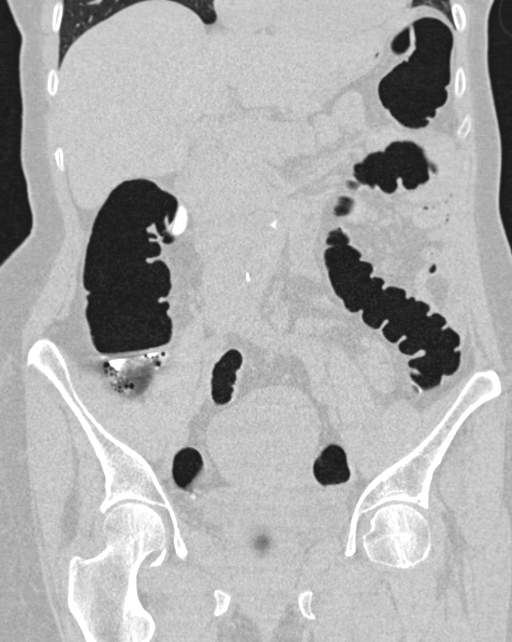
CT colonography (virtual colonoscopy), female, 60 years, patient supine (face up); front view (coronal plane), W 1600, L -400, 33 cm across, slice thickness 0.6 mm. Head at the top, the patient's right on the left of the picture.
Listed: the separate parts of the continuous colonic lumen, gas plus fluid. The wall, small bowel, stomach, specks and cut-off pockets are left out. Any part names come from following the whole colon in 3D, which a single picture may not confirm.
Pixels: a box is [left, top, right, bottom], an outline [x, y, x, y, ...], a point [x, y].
10 separate pieces of colon lumen.
1. Right colic (hepatic) flexure running into the ascending colon, on the patient's right: [84, 180, 176, 352]; 4.6 cm wide; gas-filled, no fluid.
2. Ascending colon near the cecum, on the patient's right: outline [149, 352, 163, 352, 168, 357, 166, 360, 160, 361, 157, 369, 150, 371, 145, 377, 144, 394, 120, 394, 114, 387, 118, 383, 115, 382, 114, 384, 113, 381, 116, 380, 107, 374, 104, 363, 110, 360, 115, 353, 144, 355]; 2.1 cm wide; part gas, part fluid.
3. Right colic (hepatic) flexure, on the patient's right: [171, 209, 187, 233]; 0.9 cm wide; fluid-filled, almost no gas, tagged bright, near 980 HU.
4. Sigmoid colon, on the patient's right: [173, 448, 201, 487]; 1.7 cm wide; gas-filled, no fluid.
5. Sigmoid colon, near the midline: [212, 350, 240, 402]; 1.4 cm wide; gas only.
6. Sigmoid colon, on the patient's left: [314, 445, 349, 484]; 1.8 cm wide; gas-filled, no fluid.
7. Descending colon near the sigmoid colon, on the patient's left: outline [334, 231, 370, 265, 368, 276, 382, 280, 383, 291, 404, 291, 405, 299, 428, 307, 427, 317, 442, 317, 442, 331, 456, 333, 452, 350, 459, 353, 458, 364, 437, 384, 423, 387, 411, 376, 421, 374, 409, 362, 426, 354, 422, 347, 403, 352, 399, 346, 407, 336, 389, 340, 383, 331, 387, 318, 371, 326, 361, 308, 350, 310, 336, 293, 325, 258]; 2.4 cm wide; no fluid.
8. Descending colon, on the patient's left: [355, 142, 427, 191]; 2.2 cm wide; gas-filled, no fluid.
9. Left colic (splenic) flexure running into the transverse colon, on the patient's left: outline [425, 17, 442, 22, 450, 31, 449, 78, 443, 87, 445, 100, 435, 107, 432, 116, 424, 117, 427, 123, 409, 126, 401, 123, 383, 104, 379, 85, 395, 67, 409, 60, 417, 48, 414, 22]; 3.6 cm wide; gas only.
10. Left colic (splenic) flexure, on the patient's left: [392, 29, 408, 53]; 0.9 cm wide; gas only.